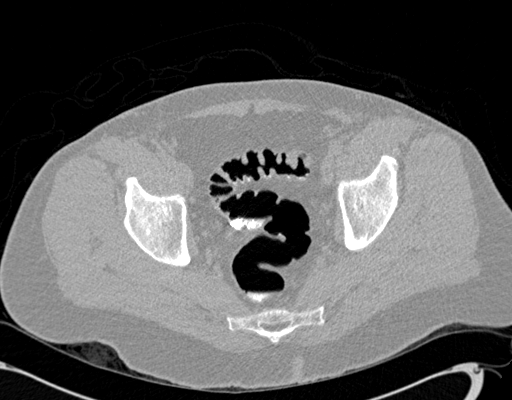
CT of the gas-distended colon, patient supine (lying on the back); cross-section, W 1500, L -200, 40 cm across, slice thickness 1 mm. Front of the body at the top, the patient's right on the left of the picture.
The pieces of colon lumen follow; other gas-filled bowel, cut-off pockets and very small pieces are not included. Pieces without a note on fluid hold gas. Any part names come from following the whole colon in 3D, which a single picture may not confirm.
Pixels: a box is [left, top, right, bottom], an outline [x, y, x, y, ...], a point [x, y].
Height: about 12 cm below the top of the iliac crests. 4 separate pieces of colon lumen.
1. Loop of colon, on the patient's right: [211, 185, 231, 194]; 0.6 cm wide.
2. Loop of colon, near the midline: outline [247, 191, 254, 197, 260, 192, 274, 193, 276, 205, 285, 200, 297, 203, 308, 218, 304, 234, 310, 242, 304, 253, 283, 264, 257, 262, 260, 270, 276, 273, 283, 281, 279, 294, 259, 301, 243, 292, 233, 271, 234, 259, 256, 238, 281, 243, 287, 238, 281, 231, 275, 234, 265, 229, 273, 219, 271, 214, 262, 216, 261, 224, 255, 228, 231, 225, 230, 211, 221, 208, 221, 203, 234, 196, 238, 200]; 2.5 cm wide; about 10% fluid, tagged bright, near 750 HU, up to 11 mm deep, fluid at [230, 215, 262, 228] and [243, 289, 279, 301].
3. Loop of colon, near the midline: outline [249, 152, 252, 152, 254, 154, 256, 153, 255, 156, 260, 165, 256, 167, 258, 178, 255, 179, 251, 174, 242, 173, 241, 178, 237, 175, 234, 175, 234, 180, 231, 178, 230, 174, 223, 169, 224, 164, 227, 162, 230, 163, 232, 160, 240, 160, 240, 162, 245, 166, 249, 162, 247, 156, 247, 153]; 1.2 cm wide.
4. Loop of colon, near the midline: outline [265, 150, 270, 151, 275, 156, 274, 160, 277, 165, 279, 165, 282, 162, 282, 154, 284, 154, 284, 163, 292, 170, 295, 170, 297, 168, 299, 158, 306, 172, 299, 175, 291, 172, 278, 173, 274, 167, 270, 166, 268, 168, 267, 174, 262, 166, 266, 164, 263, 152]; 0.7 cm wide.